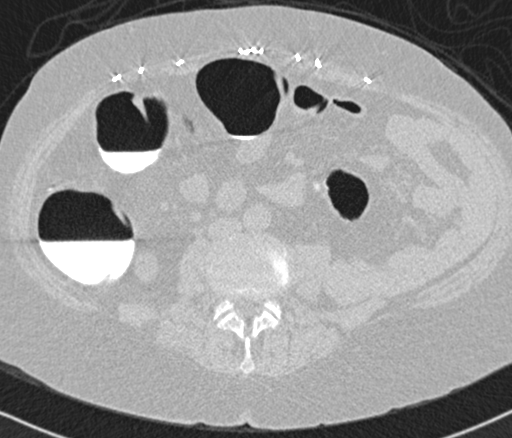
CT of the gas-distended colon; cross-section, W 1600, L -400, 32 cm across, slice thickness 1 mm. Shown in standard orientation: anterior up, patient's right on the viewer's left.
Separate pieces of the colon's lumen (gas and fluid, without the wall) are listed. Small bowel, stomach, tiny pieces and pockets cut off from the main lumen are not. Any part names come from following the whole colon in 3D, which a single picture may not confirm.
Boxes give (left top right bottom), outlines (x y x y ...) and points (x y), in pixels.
The fluid lies against the posterior wall of the bowel, so the patient is supine (lying on the back).
Level: about 3 cm above the iliac crests. 4 separate pieces of colon lumen.
| Part | Side | Place | Width | Content |
| --- | --- | --- | --- | --- |
| loop of colon | on the patient's right | (39 191 131 284) | 4.9 cm | 50% of it is fluid, tagged bright, near 920 HU, up to 29 mm deep, fluid at (41 238 131 284) |
| loop of colon | on the patient's right | (97 92 166 172) | 3.5 cm | fluid fills about 25%, tagged bright, near 1020 HU, up to 16 mm deep, fluid at (100 148 159 172) |
| loop of colon | near the midline | (196 59 279 134) | 4.2 cm | gas, with bright residue at its wall |
| loop of colon | on the patient's left | (327 171 367 218) | 2.2 cm | gas-filled, no fluid |
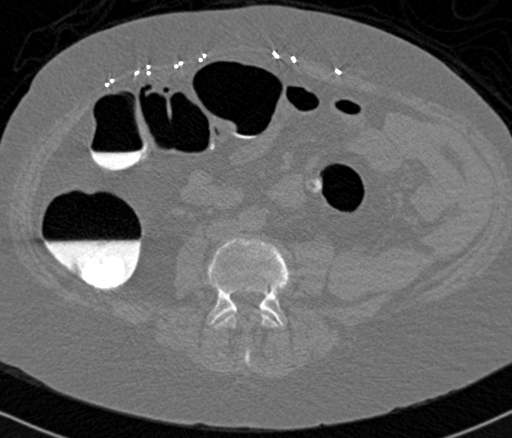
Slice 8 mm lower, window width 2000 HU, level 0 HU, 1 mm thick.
5 separate pieces of colon lumen.
| Part | Side | Place | Width | Content |
| --- | --- | --- | --- | --- |
| loop of colon | on the patient's right | (43 191 139 289) | 5.1 cm | 50% of it is fluid, contrast-tagged, about 1040 HU, up to 33 mm deep, fluid at (45 237 139 289) |
| loop of colon | on the patient's right | (91 95 144 169) | 2.9 cm | fluid fills about 30%, tagged bright, near 980 HU, up to 15 mm deep, fluid at (91 146 144 169) |
| loop of colon | on the patient's right | outline (146 86 149 87 143 91 145 97 157 94 164 98 166 116 170 123 173 115 171 98 176 93 182 94 199 109 207 120 208 138 203 149 186 151 174 146 162 146 156 141 140 100 141 89) | 2.5 cm | no fluid |
| loop of colon | near the midline | (193 62 281 134) | 3.6 cm | gas-filled; some tagged residue lies along the wall |
| loop of colon | on the patient's left | (322 165 363 210) | 2.4 cm | no fluid |
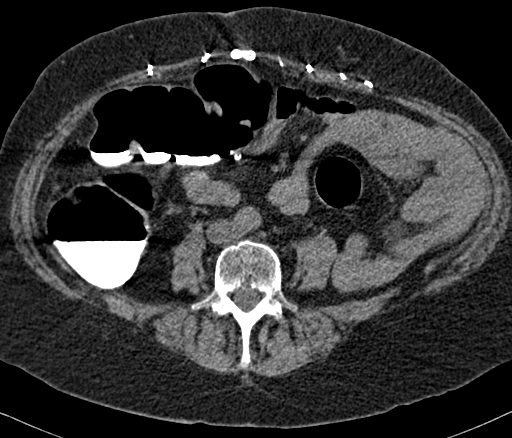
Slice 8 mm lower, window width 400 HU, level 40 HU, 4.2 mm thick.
4 separate pieces of colon lumen.
| Part | Side | Place | Width | Content |
| --- | --- | --- | --- | --- |
| loop of colon | on the patient's right | (50 192 144 287) | 5.0 cm | fluid fills about 50%, contrast-tagged, about 940 HU, up to 32 mm deep, fluid at (54 237 144 287) |
| loop of colon | on the patient's right | outline (225 66 243 70 265 101 264 118 258 124 250 116 235 121 237 127 249 134 244 142 207 163 180 163 174 156 151 162 144 158 145 146 134 128 125 147 126 161 104 164 93 157 92 142 101 126 96 107 103 98 118 91 133 96 136 90 149 87 161 88 170 95 172 90 181 89 200 102 210 123 214 117 223 123 221 101 214 96 205 97 196 77 204 70) | 3.9 cm | about 10% fluid, tagged bright, near 1030 HU, up to 10 mm deep, fluid at (91 149 128 164) and (142 149 220 164) |
| loop of colon | on the patient's right | outline (117 177 126 179 136 179 143 183 147 189 149 202 146 205 142 205 113 187 107 181 108 179) | 1.2 cm | gas-filled, no fluid |
| loop of colon | on the patient's left | (317 159 358 204) | 2.5 cm | gas only |